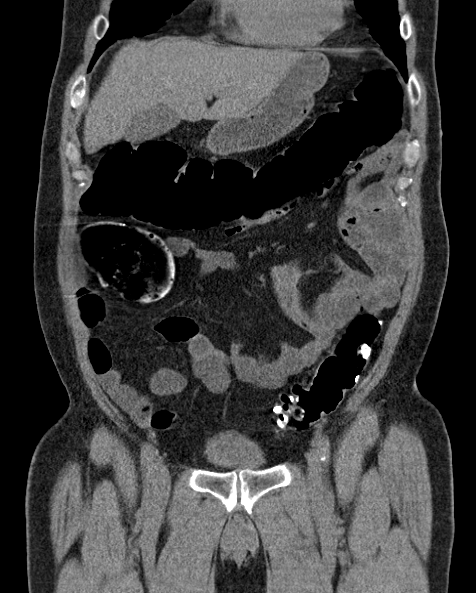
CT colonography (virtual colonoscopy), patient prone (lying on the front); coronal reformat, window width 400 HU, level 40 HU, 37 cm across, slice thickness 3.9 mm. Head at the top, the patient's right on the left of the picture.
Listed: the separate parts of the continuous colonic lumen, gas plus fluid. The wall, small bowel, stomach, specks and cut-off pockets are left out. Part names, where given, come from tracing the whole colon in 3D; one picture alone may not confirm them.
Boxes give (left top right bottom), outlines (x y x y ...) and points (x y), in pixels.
3 separate pieces of colon lumen.
1. Colon, on the patient's right: (78 222 174 300); 5.3 cm wide; part gas, part fluid.
2. Colon, across the midline: outline (378 72 394 77 398 86 398 126 391 135 371 140 339 172 276 203 249 201 236 216 190 227 148 218 162 187 140 218 134 211 93 213 81 205 102 161 121 144 129 146 129 160 145 144 178 147 184 159 173 172 174 184 195 160 210 165 210 180 222 162 249 169 254 180 275 159 287 161 287 152 322 117 338 116 344 103 358 102 356 90); 4.4 cm wide; filled with gas.
3. Colon, on the patient's left: outline (362 316 372 317 377 324 375 334 364 342 369 347 368 355 351 386 339 387 341 396 334 407 327 412 321 409 318 417 307 420 306 406 301 403 300 391 295 392 294 388 299 386 300 391 309 393 327 359 343 358 337 350 350 335 354 322); 2.3 cm wide; fluid fills about 5%, contrast-tagged, about 420 HU, fluid at (356 342 369 360).